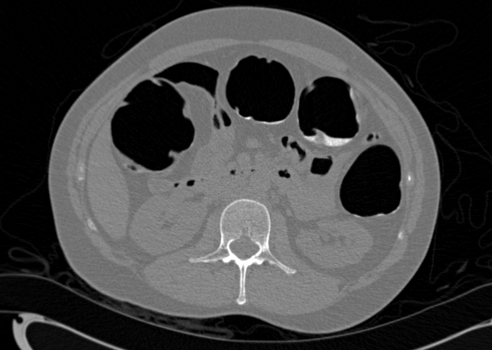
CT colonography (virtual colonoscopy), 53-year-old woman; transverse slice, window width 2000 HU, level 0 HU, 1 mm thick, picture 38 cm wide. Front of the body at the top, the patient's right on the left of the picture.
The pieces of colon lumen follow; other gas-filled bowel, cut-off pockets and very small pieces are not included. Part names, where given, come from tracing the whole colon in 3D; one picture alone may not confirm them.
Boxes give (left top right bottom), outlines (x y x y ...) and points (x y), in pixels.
Patient supine: fluid settles along the back wall.
The slice lies about 10 cm above the top of the iliac crests. 4 separate pieces of colon lumen.
Ascending colon, on the patient's right, at (112 80 193 171): 4.8 cm wide, no fluid. Transverse colon, near the midline, at (226 56 294 124): 4.5 cm wide, no fluid. Transverse colon, on the patient's left, at (298 77 357 145): 4.3 cm wide, fluid fills about 10%, tagged (630 HU), up to 12 mm deep, fluid at (305 130 350 145). Descending colon, on the patient's left, at (340 145 400 215): 4.3 cm wide, no fluid.
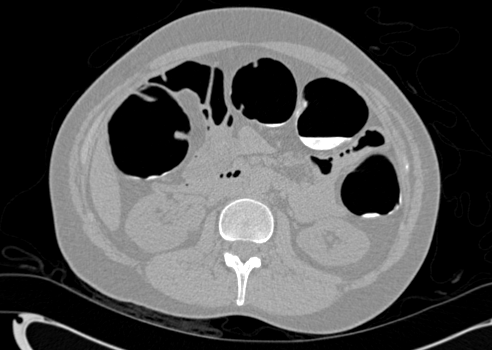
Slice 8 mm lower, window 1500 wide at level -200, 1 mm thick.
Colon lumen: 4 pieces.
Ascending colon, on the patient's right, at (108 87 189 179): 5.0 cm wide, a little fluid, contrast-tagged, about 340 HU, up to 4 mm deep, fluid at (128 175 140 179) and (145 175 158 179). Transverse colon, near the midline, at (231 58 296 126): 4.3 cm wide, gas only. Transverse colon, on the patient's left, at (298 78 367 149): 4.4 cm wide, about 15% fluid, contrast-tagged, about 800 HU, up to 11 mm deep, fluid at (301 136 349 149). Descending colon, on the patient's left, at (341 155 398 217): 4.0 cm wide, a little fluid, tagged bright, near 700 HU, up to 5 mm deep, fluid at (361 212 380 217).
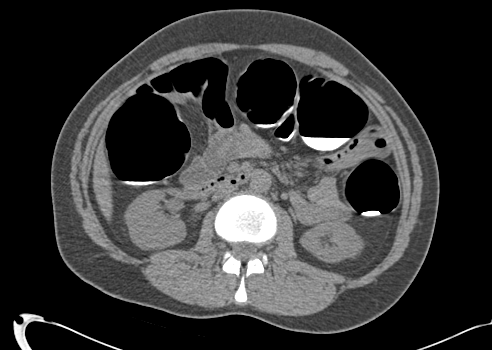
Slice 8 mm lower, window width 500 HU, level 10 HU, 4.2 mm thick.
Colon lumen: 5 pieces.
Ascending colon, on the patient's right, at (107 94 189 184): 5.5 cm wide, a little fluid, tagged (430 HU), up to 4 mm deep, fluid at (123 180 154 184). Transverse colon, near the midline, at (238 59 295 127): 3.7 cm wide, gas only. Transverse colon, on the patient's left, at outline (290 117 292 119 291 132 293 133 293 136 289 139 284 139 284 137 278 135 276 131): 1.1 cm wide, 15% of it is fluid, tagged bright, near 780 HU, up to 6 mm deep, fluid at (284 132 293 139). Transverse colon, on the patient's left, at (298 79 366 149): 4.4 cm wide, about 15% fluid, tagged (740 HU), up to 12 mm deep, fluid at (303 135 350 149). Descending colon, on the patient's left, at (347 161 398 215): 3.9 cm wide, fluid fills about 5%, tagged (900 HU), up to 5 mm deep, fluid at (362 210 380 215).